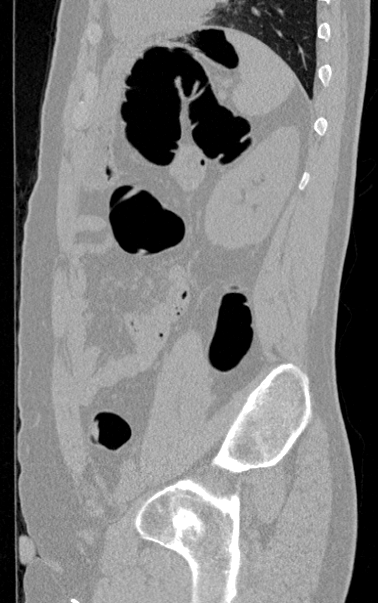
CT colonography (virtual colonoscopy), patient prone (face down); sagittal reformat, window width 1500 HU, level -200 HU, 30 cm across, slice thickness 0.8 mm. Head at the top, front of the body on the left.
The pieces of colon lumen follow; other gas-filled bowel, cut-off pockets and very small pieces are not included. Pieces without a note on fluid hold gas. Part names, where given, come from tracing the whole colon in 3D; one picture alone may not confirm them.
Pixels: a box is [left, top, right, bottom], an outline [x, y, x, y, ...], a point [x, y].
The plane lies 7 cm left of the midline. Colon lumen: 5 pieces.
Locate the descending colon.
Outline [208, 85, 216, 102, 234, 118, 244, 119, 249, 126, 249, 130, 238, 141, 242, 143, 249, 139, 249, 143, 236, 157, 225, 163, 220, 160, 225, 156, 223, 153, 213, 158, 208, 157, 192, 133, 199, 122, 192, 123, 189, 104, 199, 97], 3.4 cm wide; descending colon near the sigmoid colon, [209, 293, 252, 370], 2.8 cm wide.
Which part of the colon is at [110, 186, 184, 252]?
Transverse colon, 4.0 cm wide.
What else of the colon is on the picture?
Sigmoid colon, [95, 413, 130, 448], 2.2 cm wide.
Left colic (splenic) flexure running into the transverse colon, outline [154, 47, 170, 52, 184, 49, 199, 63, 207, 78, 197, 91, 201, 82, 196, 79, 188, 95, 184, 93, 182, 77, 176, 75, 173, 79, 180, 101, 180, 134, 175, 141, 177, 146, 169, 149, 174, 154, 170, 162, 163, 165, 150, 161, 128, 139, 127, 122, 121, 113, 128, 100, 126, 92, 132, 88, 126, 81, 134, 64], 4.2 cm wide.